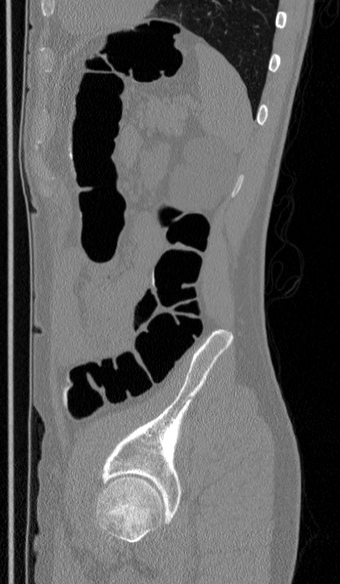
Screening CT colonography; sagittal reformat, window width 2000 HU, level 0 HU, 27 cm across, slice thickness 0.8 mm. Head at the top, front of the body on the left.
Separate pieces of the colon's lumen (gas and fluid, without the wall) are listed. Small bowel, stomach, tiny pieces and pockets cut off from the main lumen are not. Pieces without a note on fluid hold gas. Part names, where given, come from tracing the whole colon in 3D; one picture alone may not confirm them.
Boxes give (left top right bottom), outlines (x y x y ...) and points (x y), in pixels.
The fluid lies against the anterior wall of the bowel, so the patient is prone (lying on the front).
The plane lies 8 cm left of the midline. Colon lumen: 8 pieces.
1. Sigmoid colon near the descending colon: outline (126 352 132 354 151 385 135 396 126 388 126 398 115 403 107 398 105 386 102 383 98 385 91 373 86 371 86 380 99 394 102 404 84 416 73 415 69 407 64 405 63 399 65 388 74 385 70 372 89 363 100 367 102 361 107 359 111 360 116 371 117 358); 2.4 cm wide; a little fluid, tagged bright, near 500 HU, up to 6 mm deep, fluid at (63 388 70 406).
2. Transverse colon: (65 73 125 261); 3.7 cm wide; fluid fills about 5%, fluid at (73 100 76 111) and (65 116 76 159).
3. Transverse colon near the left colic (splenic) flexure: (86 57 110 70); 0.9 cm wide.
4. Left colic (splenic) flexure: (100 20 181 81); 3.6 cm wide.
5. Junction of the sigmoid and descending colon: outline (161 314 169 314 178 326 180 321 177 316 198 319 201 331 197 336 191 334 191 344 173 362 163 378 156 382 136 348 136 339 142 332 147 333 151 321); 3.1 cm wide.
6. Descending colon: (155 250 201 305); 2.6 cm wide; gas-filled; some tagged residue lies along the wall.
7. Descending colon: outline (165 208 171 208 180 212 171 219 172 222 188 214 199 214 205 218 209 229 203 250 178 240 173 243 168 240 167 232 169 226 164 225 160 218 160 212); 2.5 cm wide.
8. Descending colon: (175 301 198 315); 0.7 cm wide.